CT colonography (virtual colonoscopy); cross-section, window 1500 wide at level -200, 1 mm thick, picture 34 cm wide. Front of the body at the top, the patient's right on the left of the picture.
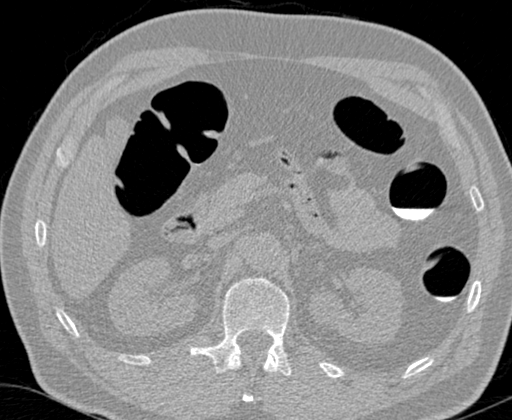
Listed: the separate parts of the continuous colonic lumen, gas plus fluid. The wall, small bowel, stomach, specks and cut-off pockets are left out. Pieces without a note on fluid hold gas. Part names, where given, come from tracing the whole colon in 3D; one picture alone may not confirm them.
Boxes give (left top right bottom), outlines (x y x y ...) and points (x y), in pixels.
Position: supine (face up), as the fluid layers on the back side.
Level: about 11 cm above the top of the iliac crests. 4 separate pieces of colon lumen.
| Part | Side | Place | Width | Content |
| --- | --- | --- | --- | --- |
| hepatic flexure running into the ascending colon | on the patient's right | outline (186 82 212 85 222 95 227 110 223 128 201 131 206 138 214 139 216 146 204 160 195 162 185 147 176 143 175 149 189 165 188 171 159 207 142 215 130 213 116 194 116 186 123 190 125 186 116 169 128 140 146 111 169 131 170 121 162 110 152 106 152 100 160 92) | 4.2 cm | gas |
| transverse colon | on the patient's left | outline (350 97 370 101 384 113 387 121 395 122 401 129 398 139 403 139 402 144 394 151 384 153 363 147 346 135 334 118 334 110 340 101) | 2.7 cm | gas |
| transverse colon | on the patient's left | (390 163 445 219) | 3.1 cm | about 15% fluid, contrast-tagged, about 1050 HU, up to 9 mm deep, fluid at (393 206 433 219) |
| descending colon | on the patient's left | (423 247 469 301) | 2.4 cm | about 5% fluid, contrast-tagged, about 700 HU, up to 5 mm deep, fluid at (435 295 455 301) |